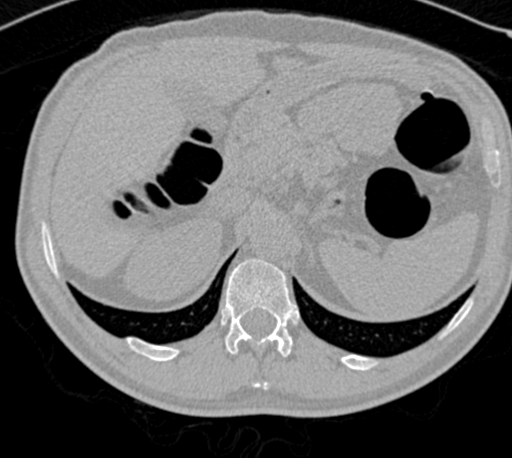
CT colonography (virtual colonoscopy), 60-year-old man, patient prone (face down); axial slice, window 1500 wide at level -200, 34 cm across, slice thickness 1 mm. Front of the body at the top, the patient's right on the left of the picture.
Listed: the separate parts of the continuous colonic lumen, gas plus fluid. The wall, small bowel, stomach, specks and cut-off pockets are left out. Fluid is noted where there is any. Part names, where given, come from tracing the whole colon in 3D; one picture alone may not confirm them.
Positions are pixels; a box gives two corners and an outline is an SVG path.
Level: about 13 cm above the iliac crests. Colon lumen: 6 pieces.
1. Right colic (hepatic) flexure, on the patient's right: x1=114 y1=201 x2=129 y2=217; 0.7 cm wide.
2. Right colic (hepatic) flexure, on the patient's right: x1=146 y1=184 x2=168 y2=207; 0.8 cm wide.
3. Transverse colon near the right colic (hepatic) flexure, on the patient's right: outline M185 142L214 150L221 159V168L211 182L198 180L206 190L197 201L179 203L160 184L157 176L164 175L173 164L172 160L177 150Z; 2.4 cm wide.
4. Transverse colon, on the patient's right: x1=191 y1=129 x2=210 y2=142; 0.6 cm wide.
5. Descending colon, on the patient's left: x1=366 y1=168 x2=429 y2=237; 3.6 cm wide.
6. Transverse colon near the splenic flexure, on the patient's left: x1=395 y1=93 x2=469 y2=169; 3.8 cm wide.